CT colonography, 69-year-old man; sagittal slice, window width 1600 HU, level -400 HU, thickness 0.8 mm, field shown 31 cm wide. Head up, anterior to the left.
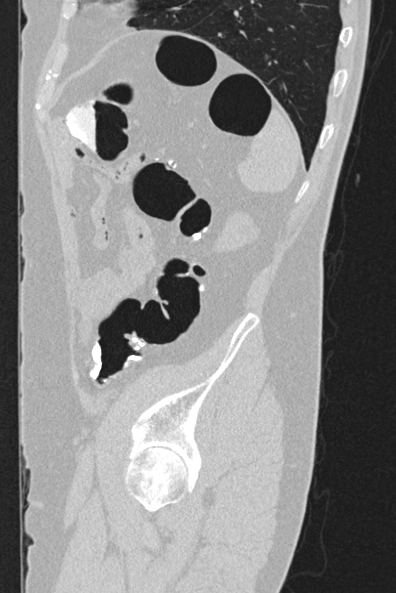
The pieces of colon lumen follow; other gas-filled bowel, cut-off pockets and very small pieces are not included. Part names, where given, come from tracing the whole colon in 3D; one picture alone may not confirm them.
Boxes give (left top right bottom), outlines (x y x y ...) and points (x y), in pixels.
Patient prone (face down): fluid settles along the front wall.
The plane lies 9 cm left of the midline. The open lumen of the colon shows in 8 places.
1. Colon: (66 99 127 159); 3.6 cm wide; 40% of it is fluid, tagged (340 HU), up to 25 mm deep, fluid at (66 99 97 153).
2. Colon: outline (174 259 187 264 186 271 174 276 192 278 198 284 199 307 192 321 174 339 163 343 148 342 135 330 123 333 127 344 138 354 127 355 121 368 106 377 91 377 89 371 97 363 92 350 101 338 99 327 124 300 138 301 141 310 153 300 159 304 164 318 170 319 163 305 169 301 161 298 157 286 168 262); 2.6 cm wide; about 5% fluid, tagged (1660 HU), up to 11 mm deep, fluid at (89 343 102 378).
3. Colon: (105 85 131 103); 1.4 cm wide; gas-filled, no fluid.
4. Colon: (133 163 194 220); 3.8 cm wide; no fluid.
5. Colon: (156 36 215 85); 3.6 cm wide; no fluid.
6. Colon: outline (200 199 205 201 209 207 209 221 206 225 195 231 191 235 185 235 180 227 180 223 182 221 181 217); 1.8 cm wide; gas, with bright residue at its wall.
7. Colon: (193 266 204 275); 0.6 cm wide; no fluid.
8. Colon: (209 74 270 135); 4.4 cm wide; filled with gas.